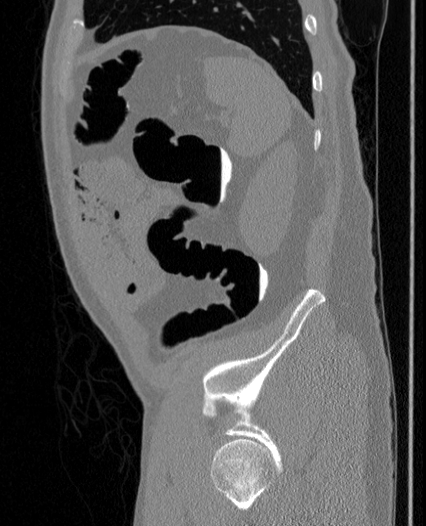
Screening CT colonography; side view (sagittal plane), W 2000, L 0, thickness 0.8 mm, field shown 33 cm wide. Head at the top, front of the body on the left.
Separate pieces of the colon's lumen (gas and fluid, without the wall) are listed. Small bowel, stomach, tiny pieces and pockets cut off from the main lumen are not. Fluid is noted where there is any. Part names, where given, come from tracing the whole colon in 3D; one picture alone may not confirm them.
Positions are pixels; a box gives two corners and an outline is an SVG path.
The fluid lies against the back wall of the bowel, so the patient is supine (face up).
The plane lies 10 cm left of the midline. The open lumen of the colon shows in 4 places.
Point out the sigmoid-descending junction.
Descending colon near the sigmoid colon, outline M180 208H186L191 215L182 220L181 230L171 238L184 237L186 250L195 240L202 250L210 245L220 247L222 252L238 251L260 263L266 271L263 296L245 315L239 317L231 306L227 292L235 283L229 281L222 285L226 267L214 277L210 271L201 278L180 271L169 272L150 250L151 226L159 220L170 219Z, 2.6 cm wide, 5% of it is fluid, tagged (1020 HU), up to 8 mm deep, fluid at x1=258 y1=264 x2=267 y2=299; outline M213 304L223 305L227 308L234 316V320L201 335L191 336L172 345L165 344L163 334L167 322L184 312L191 314L198 309L206 311Z, 2.0 cm wide.
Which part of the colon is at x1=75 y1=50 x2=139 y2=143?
Left colic (splenic) flexure running into the transverse colon, 2.8 cm wide.
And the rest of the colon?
Descending colon, outline M148 119H156L173 132L168 140L174 146L179 144V137L192 135L206 146L221 147L226 152L231 172L222 201L211 205L189 200L183 190L192 181L188 177L174 182L145 173L137 161L133 143L134 138L146 132L136 131L137 126Z, 3.4 cm wide, about 10% fluid, tagged (1000 HU), up to 11 mm deep, fluid at x1=218 y1=149 x2=231 y2=201.